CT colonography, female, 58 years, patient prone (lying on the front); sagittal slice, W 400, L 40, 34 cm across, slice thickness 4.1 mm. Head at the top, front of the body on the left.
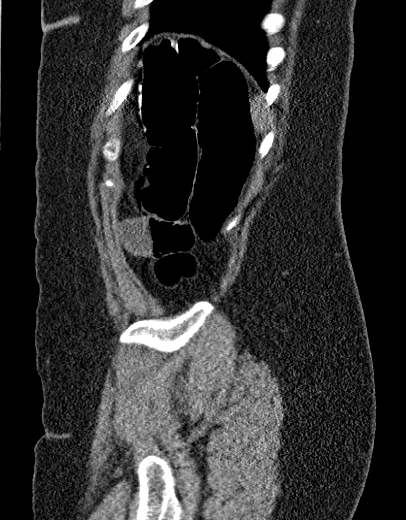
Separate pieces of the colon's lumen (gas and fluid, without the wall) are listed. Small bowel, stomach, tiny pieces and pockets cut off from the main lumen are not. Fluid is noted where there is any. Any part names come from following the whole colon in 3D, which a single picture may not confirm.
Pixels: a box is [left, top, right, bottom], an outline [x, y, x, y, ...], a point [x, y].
The plane lies 11 cm left of the midline. The open lumen of the colon shows in 4 places.
1. Colonic loop: [140, 41, 197, 218]; 4.1 cm wide; a little fluid, contrast-tagged, about 430 HU, up to 2 mm deep, fluid at [140, 95, 142, 105].
2. Colonic loop: [157, 254, 192, 282]; 2.0 cm wide.
3. Colonic loop: outline [181, 40, 193, 40, 199, 49, 211, 52, 215, 56, 216, 60, 201, 72, 196, 74, 189, 61, 179, 49, 179, 41]; 1.7 cm wide.
4. Colonic loop: [191, 62, 253, 234]; 4.3 cm wide.